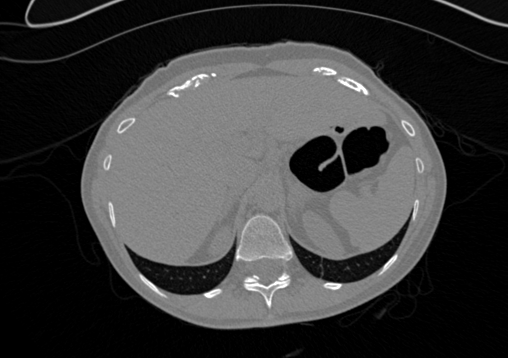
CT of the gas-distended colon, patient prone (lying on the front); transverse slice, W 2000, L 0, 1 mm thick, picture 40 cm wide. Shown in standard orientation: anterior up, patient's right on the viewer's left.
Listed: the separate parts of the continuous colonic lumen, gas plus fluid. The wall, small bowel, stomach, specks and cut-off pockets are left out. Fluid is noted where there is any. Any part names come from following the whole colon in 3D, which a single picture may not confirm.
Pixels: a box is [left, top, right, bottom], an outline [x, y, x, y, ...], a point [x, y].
Level: about 15 cm above the iliac crests. The open lumen of the colon shows in 2 places.
Splenic flexure running into the transverse colon, on the patient's left, at [290, 136, 344, 191]: 2.2 cm wide. Splenic flexure, on the patient's left, at [342, 127, 388, 173]: 2.9 cm wide.
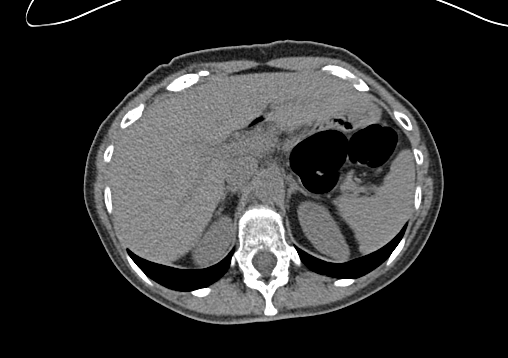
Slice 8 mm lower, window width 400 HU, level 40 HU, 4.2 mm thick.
The open lumen of the colon shows in 2 places.
Splenic flexure running into the transverse colon, on the patient's left, at [291, 132, 346, 192]: 2.8 cm wide. Descending colon near the splenic flexure, on the patient's left, at [350, 125, 395, 165]: 2.4 cm wide.
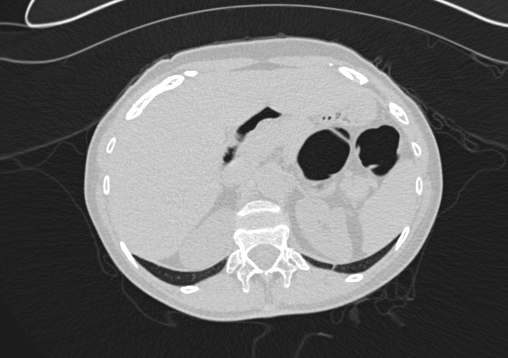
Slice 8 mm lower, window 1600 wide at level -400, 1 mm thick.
Colon lumen: 2 pieces.
Transverse colon near the splenic flexure, on the patient's left, at [298, 130, 349, 179]: 3.3 cm wide. Descending colon near the splenic flexure, on the patient's left, at [356, 126, 398, 174]: 2.8 cm wide.